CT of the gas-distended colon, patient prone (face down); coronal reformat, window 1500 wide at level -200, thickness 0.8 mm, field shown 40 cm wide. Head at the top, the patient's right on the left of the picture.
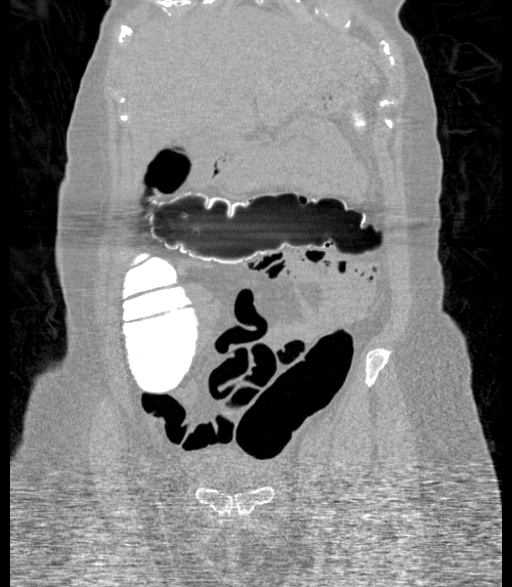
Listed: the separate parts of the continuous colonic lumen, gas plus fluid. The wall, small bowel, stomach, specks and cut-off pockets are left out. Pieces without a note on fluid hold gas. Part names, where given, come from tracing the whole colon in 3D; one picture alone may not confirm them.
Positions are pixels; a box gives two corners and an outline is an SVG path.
The open lumen of the colon shows in 5 places.
Cecum near the ascending colon, on the patient's right, at x1=122 y1=254 x2=198 y2=391: 5.4 cm wide, filled with fluid, tagged bright, near 830 HU. Transverse colon, on the patient's right, at x1=145 y1=150 x2=189 y2=193: 2.8 cm wide. Transverse colon, across the midline, at x1=147 y1=193 x2=380 y2=263 (less an island that is not lumen, at outline M241 212L247 216L250 214L264 215L274 213L286 224L289 219L291 222L297 219L299 227L297 229L293 228L291 230V234L288 232L280 233L278 229L270 230L267 228L266 231L263 232L258 229L263 225L262 223L240 224L237 220L236 221L235 219L239 216L237 214Z): 4.8 cm wide, gas, with bright residue at its wall. Sigmoid colon near the descending colon, on the patient's left, at outline M341 330L351 338L352 353L345 377L329 402L307 415L275 455L258 458L245 451L236 437L245 413L283 373L304 362L319 340Z: 4.0 cm wide. Transverse colon, on the patient's left, at x1=354 y1=116 x2=365 y2=126: 0.6 cm wide, filled with fluid, tagged (510 HU).